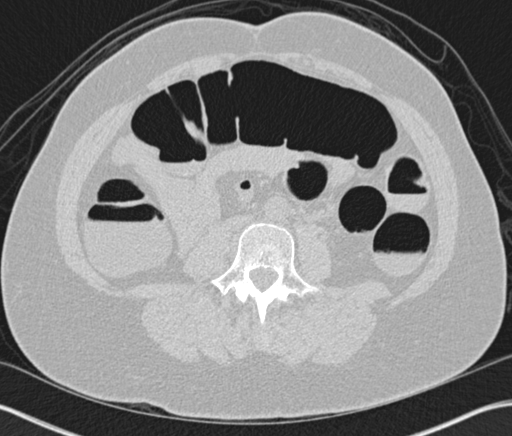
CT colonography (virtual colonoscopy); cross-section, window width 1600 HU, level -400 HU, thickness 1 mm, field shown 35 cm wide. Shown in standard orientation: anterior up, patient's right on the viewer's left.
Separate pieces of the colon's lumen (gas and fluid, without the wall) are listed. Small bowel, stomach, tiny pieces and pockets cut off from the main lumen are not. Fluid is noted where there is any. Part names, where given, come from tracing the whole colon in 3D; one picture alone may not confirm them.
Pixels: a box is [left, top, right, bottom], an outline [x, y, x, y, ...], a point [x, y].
Position: supine (face up), as the fluid layers on the posterior side.
Height: about 4 cm above the top of the iliac crests. Colon lumen: 7 pieces.
1. Ascending colon, on the patient's right: [87, 204, 171, 275]; 4.5 cm wide; about 80% fluid, not tagged, about 40 HU, up to 43 mm deep, fluid at [87, 213, 171, 275].
2. Ascending colon, on the patient's right: [98, 180, 143, 201]; 1.5 cm wide.
3. Transverse colon, on the patient's right: outline [183, 81, 190, 81, 195, 86, 202, 129, 183, 113, 181, 120, 186, 132, 206, 149, 208, 160, 189, 175, 170, 175, 163, 168, 161, 150, 136, 135, 132, 119, 150, 97, 164, 91, 170, 98, 168, 87]; 3.3 cm wide; fluid fills about 15%, not tagged, about 40 HU, up to 16 mm deep, fluid at [162, 153, 208, 175].
4. Transverse colon, across the midline: outline [245, 61, 274, 63, 375, 99, 393, 122, 395, 140, 379, 153, 371, 167, 361, 166, 356, 153, 345, 158, 289, 148, 286, 137, 279, 145, 244, 142, 240, 138, 238, 115, 234, 117, 235, 139, 210, 142, 208, 116, 198, 81, 224, 71, 229, 87, 234, 77, 231, 68]; 5.0 cm wide.
5. Sigmoid colon, on the patient's left: [288, 162, 326, 199]; 2.2 cm wide.
6. Sigmoid colon near the descending colon, on the patient's left: outline [403, 158, 412, 160, 420, 171, 412, 182, 424, 188, 427, 196, 425, 203, 407, 209, 397, 206, 384, 196, 383, 215, 371, 229, 348, 230, 339, 216, 340, 204, 346, 193, 355, 187, 367, 186, 374, 188, 383, 197, 384, 186, 393, 168]; 2.9 cm wide; about 20% fluid, not tagged, about 60 HU, fluid at [383, 181, 427, 209].
7. Descending colon, on the patient's left: [373, 213, 428, 275]; 3.6 cm wide; fluid fills about 40%, untagged (30 HU), up to 18 mm deep, fluid at [373, 250, 426, 275].